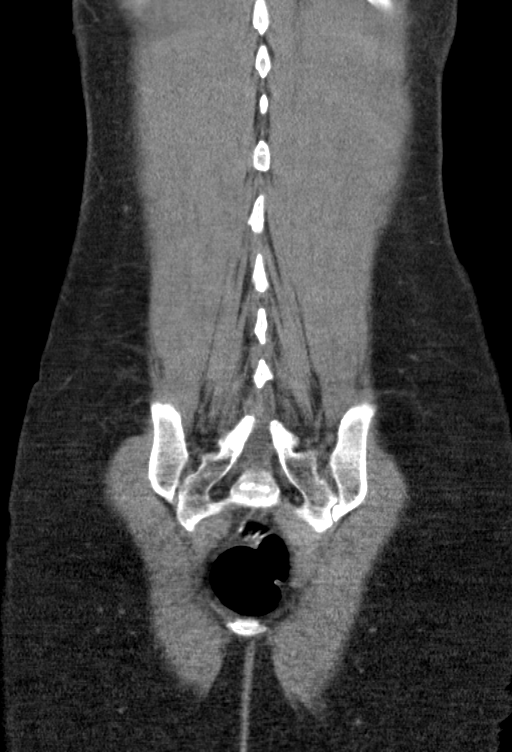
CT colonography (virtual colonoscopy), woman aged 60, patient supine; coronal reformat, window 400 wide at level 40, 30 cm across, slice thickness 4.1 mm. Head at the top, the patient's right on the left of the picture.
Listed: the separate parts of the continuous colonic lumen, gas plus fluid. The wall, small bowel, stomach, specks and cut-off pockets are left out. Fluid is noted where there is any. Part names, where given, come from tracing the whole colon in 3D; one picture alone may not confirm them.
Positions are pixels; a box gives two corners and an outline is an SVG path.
Colon lumen: one piece.
1. Rectosigmoid region, near the midline: x1=214 y1=540 x2=285 y2=611; 3.3 cm wide; almost all gas.